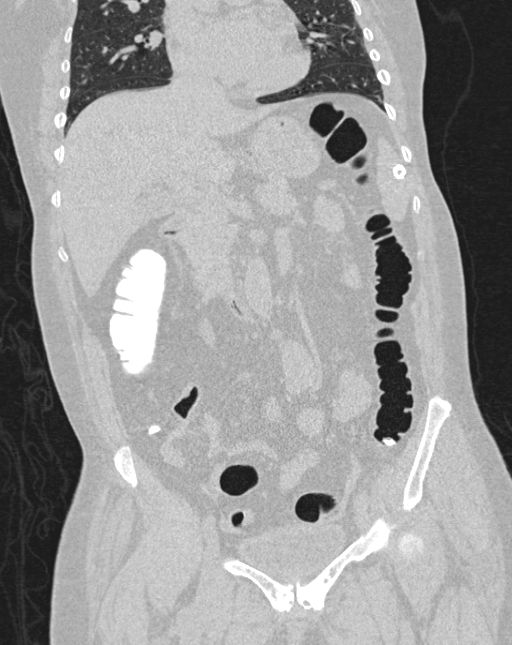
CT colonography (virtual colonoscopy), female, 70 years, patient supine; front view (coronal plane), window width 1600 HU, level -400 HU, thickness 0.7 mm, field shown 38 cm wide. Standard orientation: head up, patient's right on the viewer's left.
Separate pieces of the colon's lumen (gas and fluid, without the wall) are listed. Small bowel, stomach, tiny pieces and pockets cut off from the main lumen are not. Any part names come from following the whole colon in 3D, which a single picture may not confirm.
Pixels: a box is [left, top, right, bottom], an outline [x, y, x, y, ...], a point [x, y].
10 separate pieces of colon lumen.
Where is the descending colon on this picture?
Descending colon running into the left colic (splenic) flexure, on the patient's left, outline [348, 118, 353, 119, 357, 123, 364, 134, 365, 143, 348, 159, 338, 162, 333, 158, 326, 146, 333, 133], 2.3 cm wide, gas only; on the patient's left, outline [382, 214, 389, 222, 383, 227, 385, 229, 390, 228, 390, 231, 376, 238, 372, 238, 376, 231, 369, 230, 366, 227, 367, 223, 373, 216], 1.1 cm wide, no fluid; on the patient's left, [376, 237, 410, 306], 2.3 cm wide, no fluid; on the patient's left, [376, 310, 397, 321], 0.7 cm wide, filled with gas.
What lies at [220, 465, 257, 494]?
Sigmoid colon, 2.1 cm wide, gas only.
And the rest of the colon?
Ascending colon, on the patient's right, [111, 250, 164, 373], 3.2 cm wide, filled with fluid, tagged (860 HU).
Sigmoid colon, near the midline, [232, 512, 242, 525], 0.7 cm wide, gas only.
Sigmoid colon, on the patient's left, [296, 494, 333, 521], 1.7 cm wide, no fluid.
Left colic (splenic) flexure, on the patient's left, [310, 104, 342, 135], 1.9 cm wide, no fluid.
Junction of the sigmoid and descending colon, on the patient's left, [374, 341, 412, 440], 2.0 cm wide, gas-filled; some tagged residue lies along the wall.